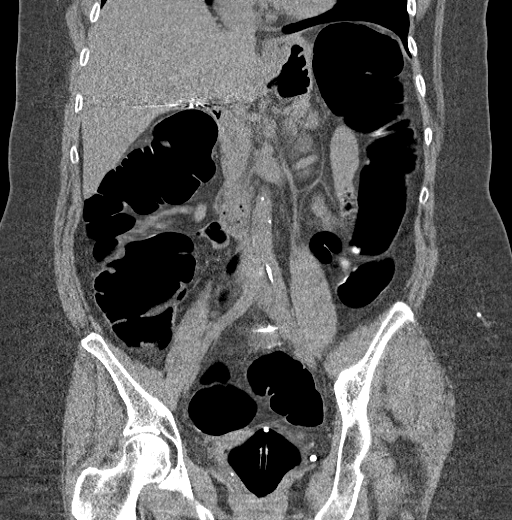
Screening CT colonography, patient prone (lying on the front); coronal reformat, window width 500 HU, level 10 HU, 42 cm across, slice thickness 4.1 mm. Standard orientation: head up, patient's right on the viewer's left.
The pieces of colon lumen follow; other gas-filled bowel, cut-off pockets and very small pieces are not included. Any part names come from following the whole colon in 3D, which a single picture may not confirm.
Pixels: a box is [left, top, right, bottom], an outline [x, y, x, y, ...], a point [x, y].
The open lumen of the colon shows in 8 places.
Colonic loop, on the patient's right, at outline [186, 111, 206, 114, 216, 126, 209, 152, 212, 173, 203, 180, 191, 172, 188, 175, 199, 183, 187, 199, 171, 203, 159, 194, 161, 202, 152, 197, 156, 207, 145, 213, 121, 199, 120, 209, 108, 216, 123, 214, 132, 219, 131, 225, 111, 237, 92, 235, 91, 221, 85, 218, 86, 200, 95, 195, 104, 197, 98, 190, 106, 175, 111, 171, 117, 173, 118, 167, 123, 169, 123, 161, 134, 151, 144, 154, 147, 148, 153, 157, 153, 143, 172, 150, 166, 136, 157, 136, 156, 126]: 3.8 cm wide, gas only. Colonic loop, on the patient's right, at outline [167, 233, 182, 235, 190, 242, 190, 249, 163, 251, 191, 256, 192, 275, 187, 281, 178, 278, 179, 285, 170, 294, 136, 315, 137, 320, 149, 319, 171, 310, 160, 334, 151, 340, 131, 343, 114, 329, 127, 323, 128, 318, 125, 315, 111, 320, 110, 311, 98, 303, 97, 296, 106, 293, 95, 287, 96, 279, 104, 272, 109, 276, 117, 273, 113, 262, 125, 258, 130, 244]: 4.5 cm wide, filled with gas. Colonic loop, on the patient's right, at [189, 387, 254, 434]: 3.6 cm wide, filled with gas. Colonic loop, near the midline, at outline [261, 430, 261, 442, 256, 449, 258, 477, 261, 482, 264, 481, 268, 466, 270, 431, 288, 442, 296, 452, 294, 464, 282, 474, 271, 491, 262, 495, 248, 488, 230, 460, 235, 450, 241, 450]: 2.2 cm wide, gas, with bright residue at its wall. Colonic loop, on the patient's left, at outline [279, 352, 297, 362, 311, 376, 313, 389, 321, 403, 319, 423, 307, 425, 291, 422, 287, 418, 289, 412, 283, 414, 271, 406, 271, 399, 276, 393, 273, 391, 269, 394, 269, 384, 262, 394, 252, 384, 249, 371, 253, 364]: 3.2 cm wide, filled with gas. Colonic loop, on the patient's left, at [313, 23, 402, 129]: 4.6 cm wide, no fluid. Colonic loop, on the patient's left, at outline [388, 262, 392, 266, 391, 275, 371, 300, 365, 303, 348, 303, 342, 299, 339, 291, 340, 286, 360, 268, 366, 265, 377, 265, 379, 267]: 2.5 cm wide, no fluid. Colonic loop, on the patient's left, at [352, 165, 403, 252]: 3.6 cm wide, gas only.